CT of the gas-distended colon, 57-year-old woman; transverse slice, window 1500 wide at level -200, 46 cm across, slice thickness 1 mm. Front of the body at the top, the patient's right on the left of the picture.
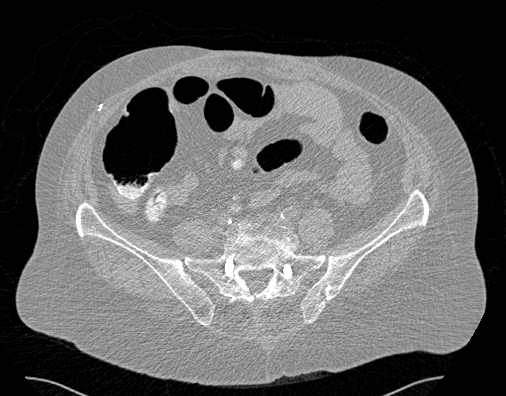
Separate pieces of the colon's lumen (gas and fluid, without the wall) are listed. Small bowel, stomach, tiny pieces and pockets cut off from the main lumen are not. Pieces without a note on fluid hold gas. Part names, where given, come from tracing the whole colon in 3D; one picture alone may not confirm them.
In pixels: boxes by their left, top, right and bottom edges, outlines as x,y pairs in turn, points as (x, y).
Position: supine (lying on the back), as the fluid layers on the posterior side.
Level: about 4 cm below the top of the iliac crests. 3 separate pieces of colon lumen.
| Part | Side | Place | Width | Content |
| --- | --- | --- | --- | --- |
| cecum | on the patient's right | outline (150,88,161,89,167,97,176,141,173,153,159,170,139,175,146,177,145,190,138,196,131,196,128,190,124,195,117,192,118,180,105,168,103,152,110,131,123,116,127,118,130,114,127,106,132,98) | 5.4 cm | 5% of it is fluid, tagged bright, near 390 HU, up to 14 mm deep, fluid at (l=115, t=182, r=147, b=196) |
| sigmoid colon | near the midline | outline (281,140,296,141,300,145,300,152,290,160,286,162,284,161,279,166,265,170,257,160,258,154,266,146) | 2.1 cm | gas |
| sigmoid colon near the descending colon | on the patient's left | (l=360, t=112, r=387, b=143) | 2.2 cm | gas |